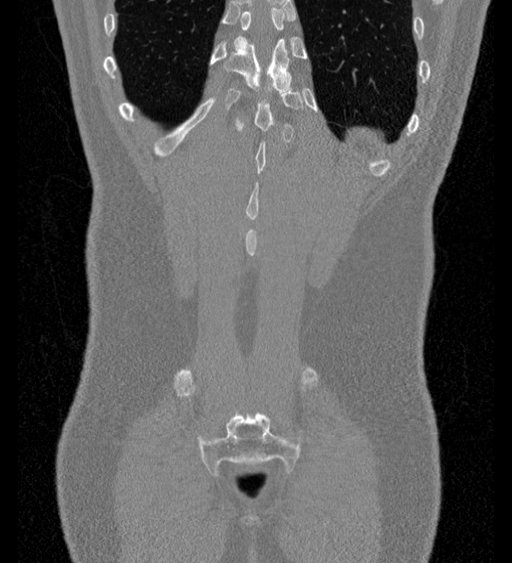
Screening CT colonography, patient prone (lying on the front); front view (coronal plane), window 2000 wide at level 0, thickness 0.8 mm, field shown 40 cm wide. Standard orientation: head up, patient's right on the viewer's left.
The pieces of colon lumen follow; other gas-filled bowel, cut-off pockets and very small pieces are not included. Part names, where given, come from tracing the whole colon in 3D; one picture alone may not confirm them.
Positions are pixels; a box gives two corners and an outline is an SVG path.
One piece of colon lumen.
Rectum, near the midline, at outline M255 475H258L259 477L261 476L260 475H262L263 480L261 484L256 489L253 490L254 492L250 494L246 489L240 487L239 479H245L247 477Z: 1.1 cm wide, gas only.